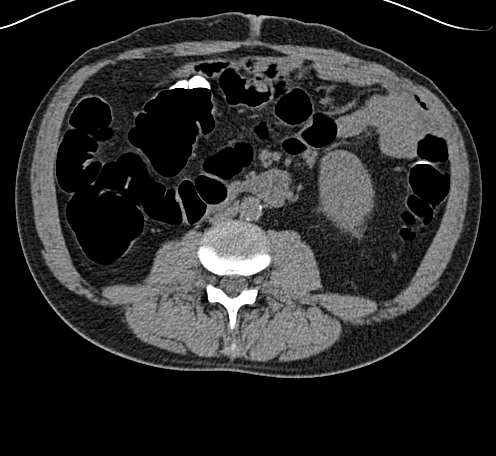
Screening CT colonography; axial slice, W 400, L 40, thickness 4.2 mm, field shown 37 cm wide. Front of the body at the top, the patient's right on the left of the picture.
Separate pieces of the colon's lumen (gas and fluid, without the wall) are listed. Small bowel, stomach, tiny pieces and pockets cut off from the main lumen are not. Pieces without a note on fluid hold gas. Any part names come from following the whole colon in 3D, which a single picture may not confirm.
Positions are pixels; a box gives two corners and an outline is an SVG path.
Patient prone: fluid settles along the anterior wall.
The slice lies about 3 cm above the top of the iliac crests. 4 separate pieces of colon lumen.
1. Ascending colon, on the patient's right: x1=68 y1=194 x2=142 y2=262; 3.7 cm wide.
2. Transverse colon, on the patient's right: outline M195 77H201L209 86L212 127L205 131L198 118L193 121L194 131L190 132L193 141L188 143L185 163L175 173L167 175L154 166L149 155L130 135L134 130L145 131L137 124V118L141 114L148 115L146 107L151 101L162 92H169L171 86Z; 3.5 cm wide; fluid fills about 5%, contrast-tagged, about 1180 HU, up to 11 mm deep, fluid at x1=170 y1=77 x2=209 y2=91.
3. Descending colon, on the patient's left: x1=409 y1=198 x2=431 y2=215; 0.8 cm wide.
4. Descending colon, on the patient's left: x1=410 y1=165 x2=447 y2=202; 2.0 cm wide.